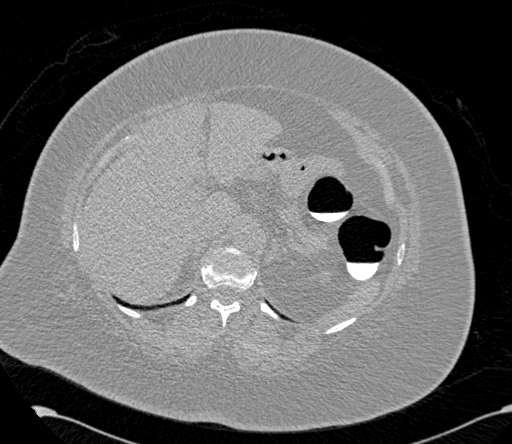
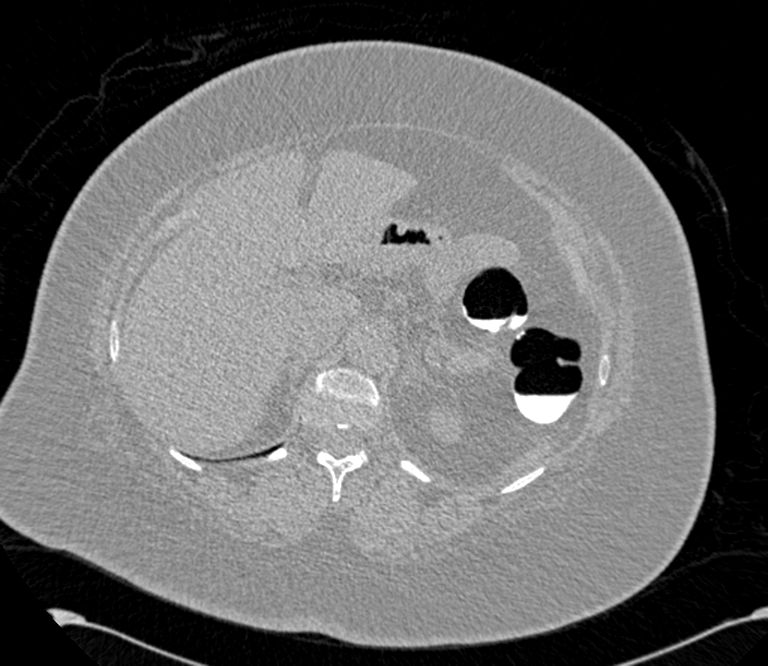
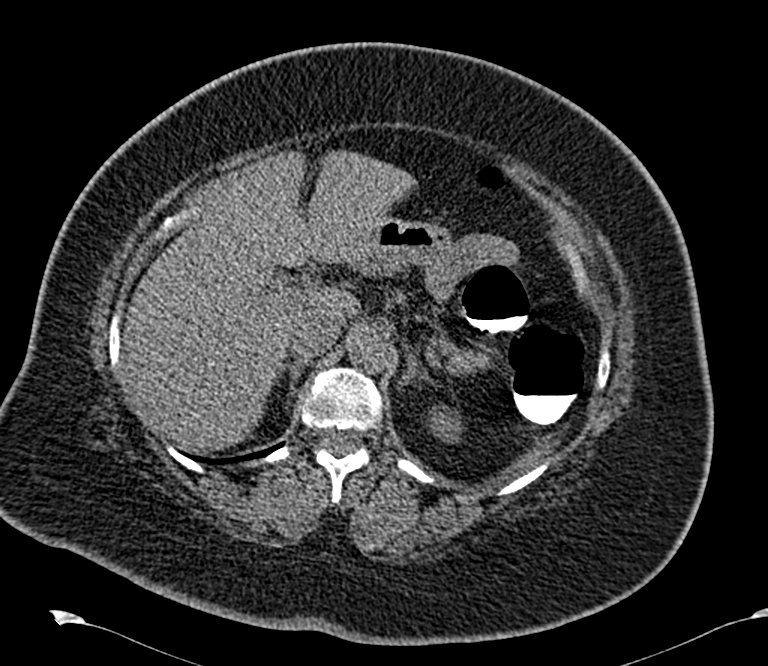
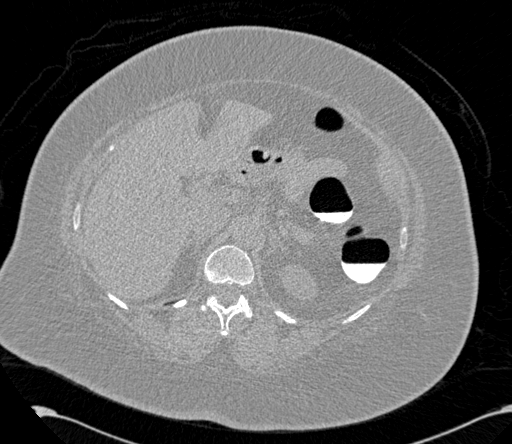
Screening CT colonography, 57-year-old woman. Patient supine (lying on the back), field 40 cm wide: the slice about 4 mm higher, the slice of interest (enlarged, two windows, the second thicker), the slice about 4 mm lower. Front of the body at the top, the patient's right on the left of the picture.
Level: about 10 cm above the iliac crests.
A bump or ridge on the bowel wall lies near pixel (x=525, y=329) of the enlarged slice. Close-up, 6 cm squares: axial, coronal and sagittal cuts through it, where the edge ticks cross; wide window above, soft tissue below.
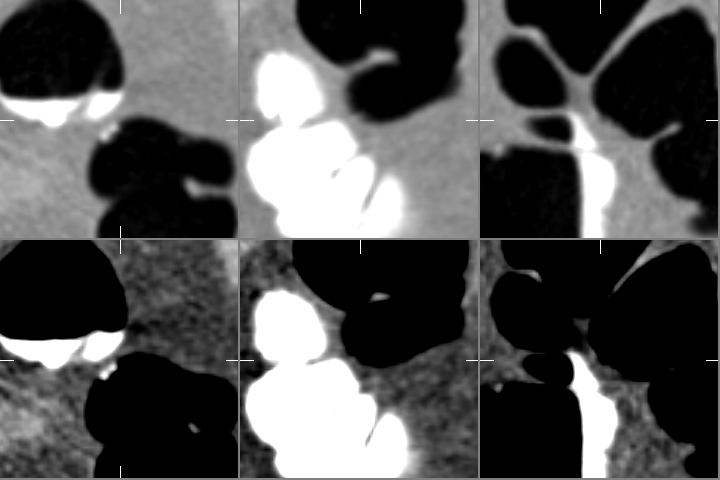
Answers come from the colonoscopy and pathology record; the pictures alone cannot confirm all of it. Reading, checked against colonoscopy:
Probably not a polyp: none was recorded in this colon on CT or at same-day colonoscopy.